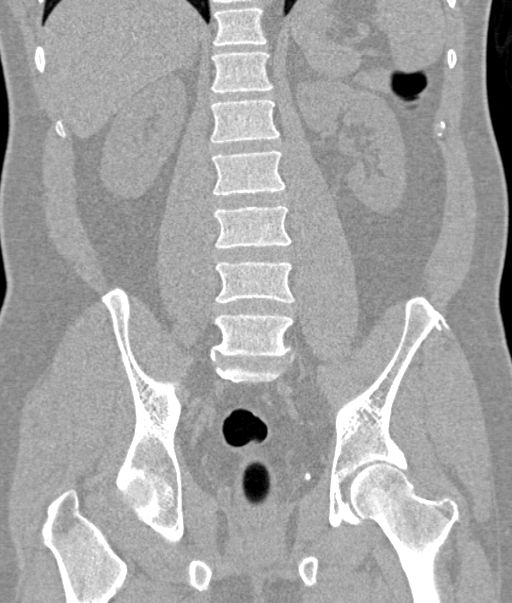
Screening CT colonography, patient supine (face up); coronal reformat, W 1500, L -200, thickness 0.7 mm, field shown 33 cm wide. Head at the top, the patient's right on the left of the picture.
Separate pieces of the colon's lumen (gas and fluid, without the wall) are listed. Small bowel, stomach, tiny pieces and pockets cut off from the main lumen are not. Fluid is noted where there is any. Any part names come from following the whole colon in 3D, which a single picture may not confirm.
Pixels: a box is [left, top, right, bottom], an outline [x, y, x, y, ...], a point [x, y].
The open lumen of the colon shows in 3 places.
Rectum, near the midline, at [223, 409, 266, 445]: 2.0 cm wide. Rectum, near the midline, at [245, 466, 267, 497]: 1.4 cm wide. Descending colon near the left colic (splenic) flexure, on the patient's left, at [392, 74, 425, 99]: 1.4 cm wide.